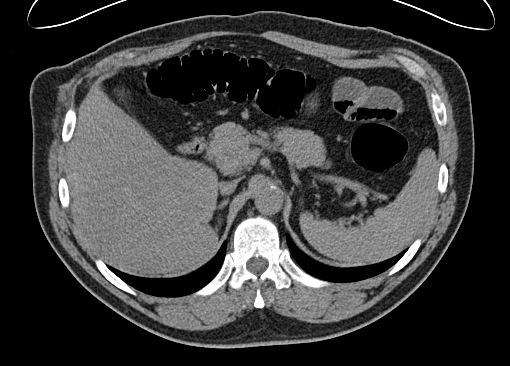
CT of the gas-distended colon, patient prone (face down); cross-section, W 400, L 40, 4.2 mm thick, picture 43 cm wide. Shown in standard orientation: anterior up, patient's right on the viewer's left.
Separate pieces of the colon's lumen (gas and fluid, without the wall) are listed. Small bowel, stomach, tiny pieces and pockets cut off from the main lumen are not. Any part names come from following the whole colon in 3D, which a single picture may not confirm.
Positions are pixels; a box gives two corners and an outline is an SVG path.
The slice lies about 16 cm above the iliac crests. Colon lumen: 2 pieces.
1. Transverse colon, across the midline: outline M206 50L220 51L222 58L234 55L239 63L243 59L247 69L250 60H260L268 67L263 77L273 73L263 84L267 89L282 71L300 73L298 107L290 116L280 107L270 114L258 102L259 87L251 97L246 92L236 100L227 80L222 91L217 82L209 84L210 93L203 87L206 97L200 100L193 91V100L182 101L151 88L152 72L165 84L159 70L165 62L177 58L182 69L183 57L194 51L203 57Z; 2.7 cm wide; filled with gas.
2. Descending colon, on the patient's left: x1=353 y1=125 x2=406 y2=168; 3.2 cm wide; gas-filled, no fluid.